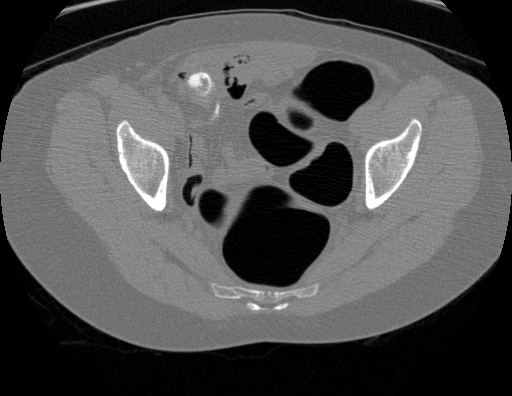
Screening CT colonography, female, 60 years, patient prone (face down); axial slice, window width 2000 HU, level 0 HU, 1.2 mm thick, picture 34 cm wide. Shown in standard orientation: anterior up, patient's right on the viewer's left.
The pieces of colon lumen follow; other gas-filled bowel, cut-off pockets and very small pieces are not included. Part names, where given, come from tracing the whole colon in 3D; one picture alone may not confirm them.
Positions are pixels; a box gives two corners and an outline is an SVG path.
Level: about 9 cm below the top of the iliac crests. Colon lumen: 6 pieces.
1. Rectosigmoid region: x1=200 y1=190 x2=223 y2=221; 1.4 cm wide; filled with gas.
2. Rectum near the sigmoid colon, near the midline: x1=223 y1=186 x2=329 y2=285; 5.4 cm wide; no fluid.
3. Sigmoid colon, near the midline: outline M262 112L271 114L278 124L310 143L308 151L296 161L285 165H277L267 160L254 146L249 133L253 118Z; 2.4 cm wide; filled with gas.
4. Sigmoid colon, on the patient's left: x1=290 y1=143 x2=352 y2=205; 3.2 cm wide; no fluid.
5. Transverse colon, on the patient's left: x1=292 y1=114 x2=309 y2=127; 0.6 cm wide; gas-filled, no fluid.
6. Sigmoid colon, on the patient's left: x1=296 y1=61 x2=372 y2=120; 3.7 cm wide; gas only.